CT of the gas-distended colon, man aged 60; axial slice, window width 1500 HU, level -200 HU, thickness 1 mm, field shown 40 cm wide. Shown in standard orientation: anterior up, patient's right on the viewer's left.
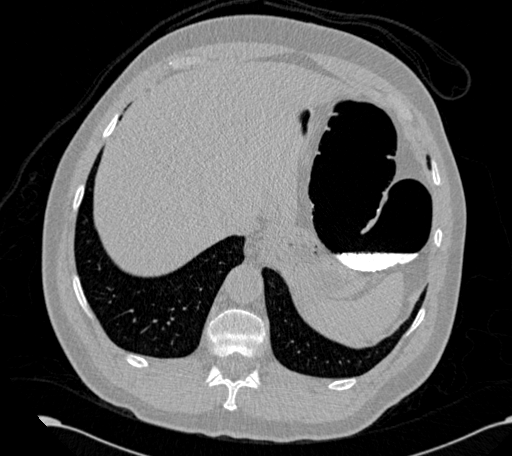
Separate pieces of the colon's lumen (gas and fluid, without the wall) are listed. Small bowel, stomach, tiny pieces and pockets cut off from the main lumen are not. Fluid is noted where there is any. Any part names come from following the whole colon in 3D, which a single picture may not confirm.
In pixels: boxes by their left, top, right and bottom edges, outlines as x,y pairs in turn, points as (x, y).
Patient supine: fluid settles along the back wall.
Level: about 16 cm above the iliac crests. The open lumen of the colon shows in one place.
1. Colonic loop, on the patient's left: (l=309, t=101, r=431, b=271); 5.7 cm wide; fluid fills about 10%, tagged (1130 HU), up to 16 mm deep, fluid at (l=335, t=251, r=417, b=271).